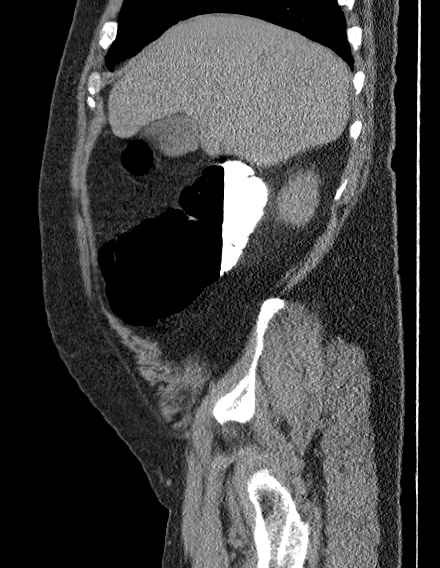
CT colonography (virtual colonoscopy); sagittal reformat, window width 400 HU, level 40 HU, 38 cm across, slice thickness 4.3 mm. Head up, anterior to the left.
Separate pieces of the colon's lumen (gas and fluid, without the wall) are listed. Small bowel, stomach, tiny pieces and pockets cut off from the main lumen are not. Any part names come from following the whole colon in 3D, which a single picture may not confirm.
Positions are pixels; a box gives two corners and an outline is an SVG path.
Patient supine (face up): fluid settles along the posterior wall.
The plane lies 12 cm right of the midline. The open lumen of the colon shows in 2 places.
| Part | Place | Width | Content |
| --- | --- | --- | --- |
| loop of colon | outline M223 165L250 168L267 189L262 215L246 235L236 262L205 284L182 308L162 317L154 314L148 324L128 320L115 310L107 293L103 251L110 248L109 261L116 264L121 236L128 234L134 244V229L152 219L157 232L164 234L160 218L171 210L180 211L185 223L200 222L197 215L184 208L183 194L188 190L199 198L203 190L195 183L199 179L208 183L210 177L204 171Z | 6.8 cm | 25% of it is fluid, tagged (880 HU), up to 43 mm deep, fluid at x1=218 y1=165 x2=267 y2=275 |
| loop of colon | x1=125 y1=146 x2=149 y2=171 | 1.9 cm | no fluid |